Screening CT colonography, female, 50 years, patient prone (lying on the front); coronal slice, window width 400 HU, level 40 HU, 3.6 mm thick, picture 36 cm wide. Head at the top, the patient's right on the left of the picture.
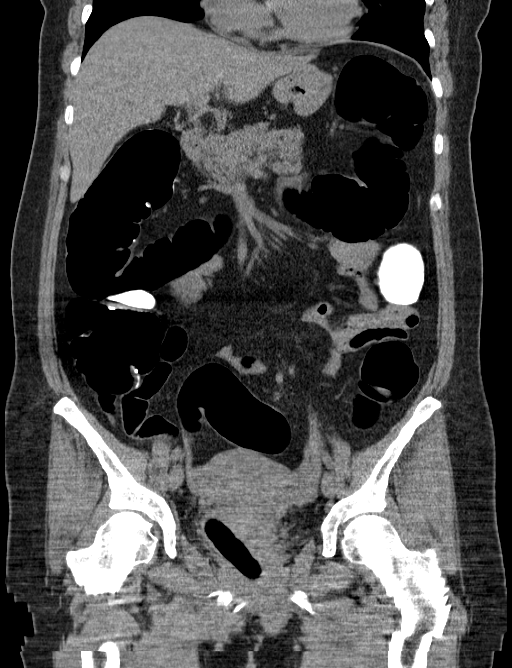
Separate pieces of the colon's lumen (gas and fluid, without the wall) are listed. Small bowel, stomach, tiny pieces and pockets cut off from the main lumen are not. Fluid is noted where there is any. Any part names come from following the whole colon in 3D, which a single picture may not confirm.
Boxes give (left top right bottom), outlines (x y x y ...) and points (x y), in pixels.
Colon lumen: 10 pieces.
Transverse colon running into the right colic (hepatic) flexure, on the patient's right, at outline (147 131 161 131 175 141 176 171 168 197 156 207 151 200 145 200 147 215 130 221 137 226 137 233 128 244 114 247 114 253 128 254 113 272 113 279 120 278 136 258 138 262 144 260 145 251 159 241 166 239 173 247 178 231 192 222 205 223 215 247 198 263 151 288 129 286 91 297 76 291 68 274 67 239 72 214 128 140): 4.4 cm wide. Cecum, on the patient's right, at (67 302 162 392): 3.8 cm wide, almost all gas. Transverse colon, cecum-ascending junction and cecum, joined on this picture, on the patient's right, at (111 290 153 307): 1.2 cm wide, filled with fluid, contrast-tagged, about 1250 HU. Sigmoid colon, near the midline, at outline (208 365 225 368 254 400 280 415 288 431 282 447 262 450 239 444 213 426 203 404 195 406 199 415 191 421 195 427 187 426 180 411 181 391 191 375): 3.4 cm wide. Transverse colon, near the midline, at (216 221 226 238): 0.6 cm wide. Transverse colon near the splenic flexure, on the patient's left, at outline (374 147 395 149 398 155 389 157 401 163 400 172 405 174 406 206 393 226 383 226 373 237 349 240 314 224 292 206 288 199 293 195 299 203 303 195 315 199 312 184 318 177 338 175 354 182 359 189 369 190 359 173 357 155): 3.7 cm wide. Splenic flexure, on the patient's left, at outline (362 56 376 58 392 67 413 81 413 91 419 88 423 93 425 116 408 125 420 127 411 145 399 145 381 127 395 116 393 112 375 121 369 119 371 112 365 107 356 114 346 114 341 109 340 77 351 61): 3.6 cm wide. Sigmoid colon near the descending colon, on the patient's left, at (357 399 373 423): 1.0 cm wide. Junction of the sigmoid and descending colon, on the patient's left, at (362 344 417 393): 3.0 cm wide. Descending colon, on the patient's left, at (378 244 422 303): 3.1 cm wide, filled with fluid, contrast-tagged, about 970 HU.